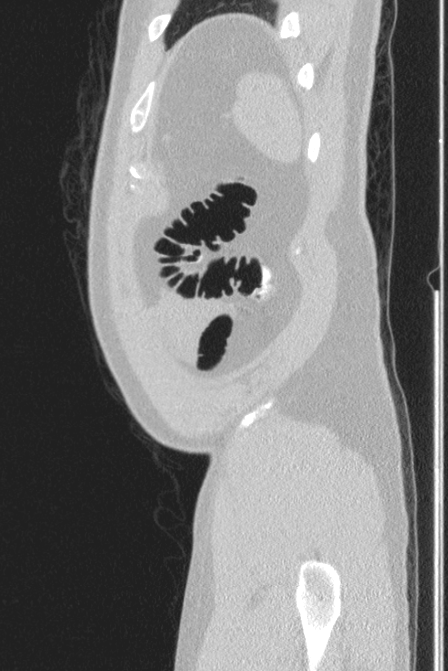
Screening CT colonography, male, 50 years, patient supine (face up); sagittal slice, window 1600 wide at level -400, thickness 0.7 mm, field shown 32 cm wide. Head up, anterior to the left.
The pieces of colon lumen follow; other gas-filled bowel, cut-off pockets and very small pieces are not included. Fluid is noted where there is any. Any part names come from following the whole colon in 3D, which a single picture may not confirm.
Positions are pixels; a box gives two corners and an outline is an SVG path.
The plane lies 14 cm left of the midline. Colon lumen: 4 pieces.
1. Descending colon: outline M163 238L182 249L181 253L176 256L179 257L176 261H161V259L170 258L173 256L156 250L155 247Z; 1.0 cm wide.
2. Descending colon: outline M234 183L250 188L255 197L252 204L244 201L240 203L248 213L242 217L243 230L238 232L233 229L230 240L225 241L216 234L210 243L217 247L212 250L203 238L199 239V244H192L180 242L165 233L170 228L173 229L175 222L188 225L182 212L187 209L193 215V203L200 202L208 210L206 200L214 201L211 194L221 198L224 195L218 190L221 185Z; 2.5 cm wide.
3. Descending colon: x1=178 y1=275 x2=197 y2=296; 1.0 cm wide.
4. Descending colon: outline M243 257L246 265L255 260L261 270L263 267L268 271L269 276L264 286L258 283L259 286H255L248 294L239 290L242 280L230 276L228 285L232 290L229 294L222 288L220 295L217 297L205 296L204 290L199 295L201 280L212 263L222 258L226 265L234 258L233 269L237 271Z; 1.7 cm wide; 5% of it is fluid, tagged (470 HU), up to 7 mm deep, fluid at x1=260 y1=267 x2=269 y2=286.